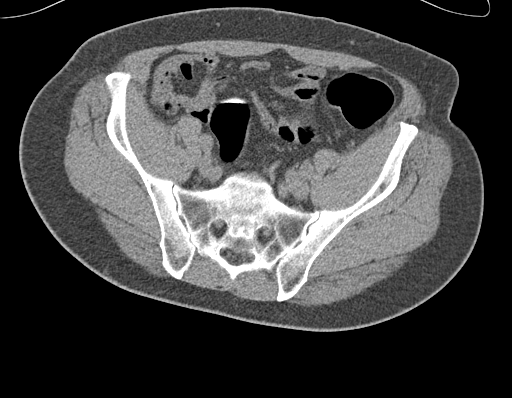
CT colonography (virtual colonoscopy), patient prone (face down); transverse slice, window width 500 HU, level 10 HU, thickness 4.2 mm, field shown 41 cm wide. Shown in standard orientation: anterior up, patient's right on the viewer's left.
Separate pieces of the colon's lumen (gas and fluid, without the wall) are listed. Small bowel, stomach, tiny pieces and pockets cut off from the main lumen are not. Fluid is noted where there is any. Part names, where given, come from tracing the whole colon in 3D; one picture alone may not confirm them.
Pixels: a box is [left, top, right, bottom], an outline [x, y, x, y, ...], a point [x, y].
The slice lies about 7 cm below the iliac crests. The open lumen of the colon shows in 2 places.
| Part | Side | Place | Width | Content |
| --- | --- | --- | --- | --- |
| sigmoid colon | near the midline | [212, 104, 246, 158] | 2.6 cm | gas-filled; some tagged residue lies along the wall |
| sigmoid colon | on the patient's left | [329, 74, 391, 126] | 3.5 cm | gas |
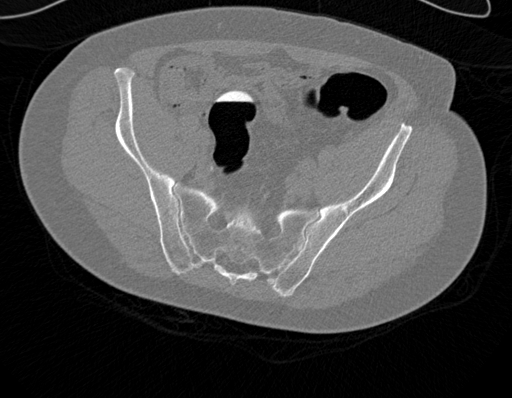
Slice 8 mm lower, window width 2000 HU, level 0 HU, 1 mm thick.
2 separate pieces of colon lumen.
| Part | Side | Place | Width | Content |
| --- | --- | --- | --- | --- |
| sigmoid colon | near the midline | [209, 91, 255, 171] | 2.9 cm | fluid fills about 10%, tagged (960 HU), up to 10 mm deep, fluid at [218, 91, 251, 102] |
| sigmoid colon | on the patient's left | [318, 73, 386, 119] | 3.0 cm | gas |
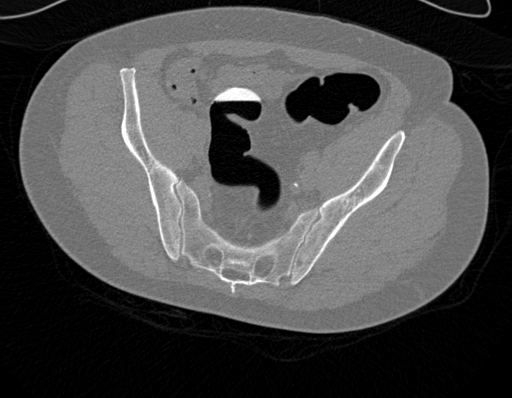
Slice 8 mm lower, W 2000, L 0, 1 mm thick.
2 separate pieces of colon lumen.
| Part | Side | Place | Width | Content |
| --- | --- | --- | --- | --- |
| sigmoid colon near the rectum | near the midline | outline [232, 87, 248, 89, 259, 97, 256, 102, 260, 110, 254, 119, 235, 112, 223, 114, 248, 135, 249, 148, 242, 155, 265, 164, 277, 177, 278, 196, 268, 205, 261, 203, 260, 189, 254, 183, 226, 184, 212, 174, 209, 159, 211, 106, 220, 103, 216, 97] | 2.8 cm | 10% of it is fluid, tagged bright, near 980 HU, up to 13 mm deep, fluid at [216, 87, 259, 102] |
| sigmoid colon | on the patient's left | [286, 73, 379, 123] | 3.0 cm | gas |